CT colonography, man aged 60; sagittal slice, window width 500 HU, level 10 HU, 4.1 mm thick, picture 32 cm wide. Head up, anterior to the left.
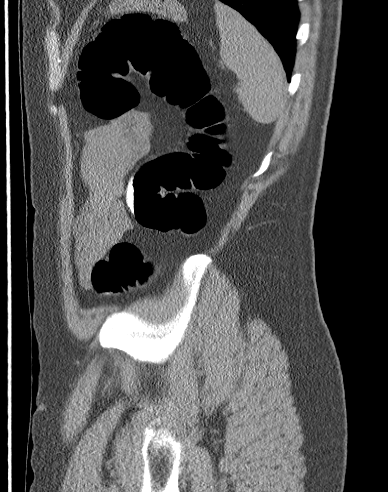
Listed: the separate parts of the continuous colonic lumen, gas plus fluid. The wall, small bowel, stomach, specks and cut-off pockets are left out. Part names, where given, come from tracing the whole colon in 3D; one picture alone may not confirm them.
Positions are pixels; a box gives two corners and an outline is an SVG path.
Patient prone (lying on the front): fluid settles along the anterior wall.
The plane lies 10 cm left of the midline. Colon lumen: 4 pieces.
1. Stretch from the descending colon to the transverse colon: outline M129 15L147 17L153 23L164 21L176 28L191 47L206 78L207 91L202 96L187 105L170 101L169 92L159 95L152 90L155 65L152 63L144 73L126 57L124 73L117 69L108 73L131 86L138 101L107 117L97 114L102 113L83 101V79L78 72L84 71L79 65L84 49L93 42L100 43L97 39L107 23L122 21Z; 3.7 cm wide; filled with gas.
2. Junction of the sigmoid and descending colon: outline M118 244H128L137 250L141 257L140 262L147 268L146 275L142 279L134 275V282L128 281L124 284L125 287L120 281L118 283L120 289H99L94 284L93 271L100 262L107 264L110 262L111 252Z; 2.6 cm wide; no fluid.
3. Descending colon: outline M196 136L215 140L217 148L227 155V163L219 164L224 172L221 180L200 187L188 175L189 186L175 183L173 188H167L158 183L155 194L160 199L170 194L175 200L181 194L197 197L204 214L203 223L186 231L180 225L163 230L139 222L127 199L131 178L165 156L187 154L193 160L194 154L201 156L203 152L193 150L190 145Z; 2.5 cm wide; 5% of it is fluid, contrast-tagged, about 540 HU, up to 7 mm deep, fluid at x1=127 y1=177 x2=135 y2=212.
4. Descending colon: x1=188 y1=97 x2=222 y2=126; 2.0 cm wide; gas-filled, no fluid.